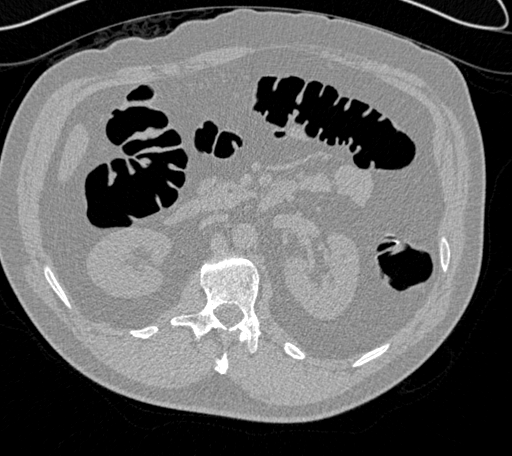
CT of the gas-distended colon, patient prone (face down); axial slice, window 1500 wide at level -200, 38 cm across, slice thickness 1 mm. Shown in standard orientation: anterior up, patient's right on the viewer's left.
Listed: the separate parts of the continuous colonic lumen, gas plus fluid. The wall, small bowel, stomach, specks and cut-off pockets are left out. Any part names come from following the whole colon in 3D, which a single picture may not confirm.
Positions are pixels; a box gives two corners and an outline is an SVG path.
Height: about 11 cm above the iliac crests. Colon lumen: 6 pieces.
1. Right colic (hepatic) flexure running into the ascending colon, on the patient's right: outline M177 149L186 156L185 166L172 162L166 166L182 172L184 180L180 186L165 181L177 194L170 205L163 206L155 193L158 210L141 217L127 214L130 221L127 226L102 227L90 221L85 185L92 171L105 164L109 187L118 174L112 167L113 160H124L128 174L133 175L136 170L129 159L144 169L152 160L137 156Z; 3.0 cm wide; no fluid.
2. Transverse colon near the right colic (hepatic) flexure, on the patient's right: outline M130 107H145L150 110L159 111L166 117V125L162 127L147 126L143 130H136L119 144H115L107 135V124L114 117L113 111H125Z; 1.9 cm wide; no fluid.
3. Right colic (hepatic) flexure, on the patient's right: outline M169 130H173L179 136V143L165 146H146L132 154L126 153L123 149V146L131 141H146L150 139H155Z; 1.2 cm wide; filled with gas.
4. Transverse colon near the right colic (hepatic) flexure, on the patient's right: x1=127 y1=86 x2=152 y2=99; 1.0 cm wide; gas-filled, no fluid.
5. Transverse colon, on the patient's left: outline M263 77L275 78L273 92L282 79L302 80L297 105L313 81L322 85L319 98L327 86L336 91L333 106L348 99L344 111L353 100L366 104L362 118L373 109L378 122L388 119L412 142L411 160L399 168L376 167L372 159L359 167L354 155L360 144L351 151L353 138L340 144L337 135L329 144L327 137L320 139L321 126L309 135V120H295L297 108L287 113L283 126L267 120V109L262 114L254 108Z; 2.9 cm wide; gas-filled, no fluid.
6. Descending colon, on the patient's left: x1=378 y1=246 x2=431 y2=289; 2.6 cm wide; no fluid.
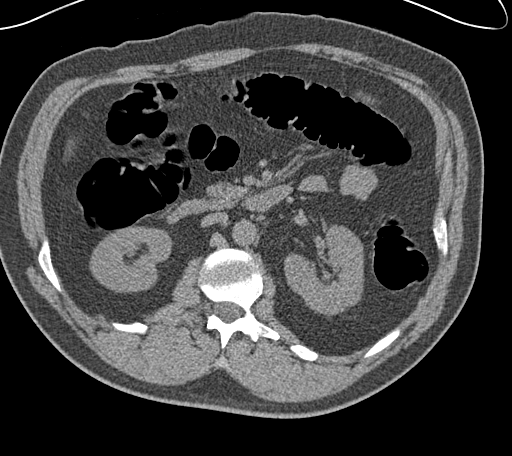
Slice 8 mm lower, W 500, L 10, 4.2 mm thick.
The open lumen of the colon shows in 9 places.
1. Right colic (hepatic) flexure running into the ascending colon, on the patient's right: outline M100 161L114 163L119 178L126 174L128 168L137 172L164 205L142 213L128 224L104 226L101 211L96 208L86 210L78 192L86 175L91 189L98 183L99 177L92 169Z; 3.4 cm wide; filled with gas.
2. Transverse colon running into the right colic (hepatic) flexure, on the patient's right: outline M146 94L151 95L150 101L152 104L143 105L138 114L141 117L153 114L160 115L165 119L164 127L157 134L139 130L124 142H118L110 137L107 124L114 121V117L110 113L122 116L129 115V109L117 103L122 102L131 95Z; 1.8 cm wide; gas-filled, no fluid.
3. Right colic (hepatic) flexure, on the patient's right: outline M149 169L174 185L177 192L172 200L168 201L166 199L156 181L148 173L147 171Z; 1.1 cm wide; filled with gas.
4. Transverse colon, on the patient's right: x1=159 y1=85 x2=175 y2=96; 0.6 cm wide; no fluid.
5. Right colic (hepatic) flexure, on the patient's right: x1=163 y1=166 x2=179 y2=179; 0.6 cm wide; gas-filled, no fluid.
6. Transverse colon, on the patient's left: outline M269 74L279 80L287 77L301 81L304 92L315 86L330 89L341 99L364 106L386 120L395 127L400 139L381 161L365 162L366 153L355 154L353 142L348 148L337 141L334 147L327 141L321 142V132L316 138L309 137L306 124L301 129L295 125L300 119L298 114L288 118L283 127L274 126L269 122V114L258 115L252 104L247 105L251 90L247 84Z; 3.3 cm wide; filled with gas.
7. Descending colon, on the patient's left: x1=375 y1=238 x2=422 y2=288; 2.9 cm wide; filled with gas.
8. Descending colon, on the patient's left: x1=379 y1=227 x2=400 y2=234; 0.6 cm wide; gas-filled, no fluid.
9. Transverse colon, on the patient's left: x1=392 y1=143 x2=408 y2=163; 0.7 cm wide; gas only.
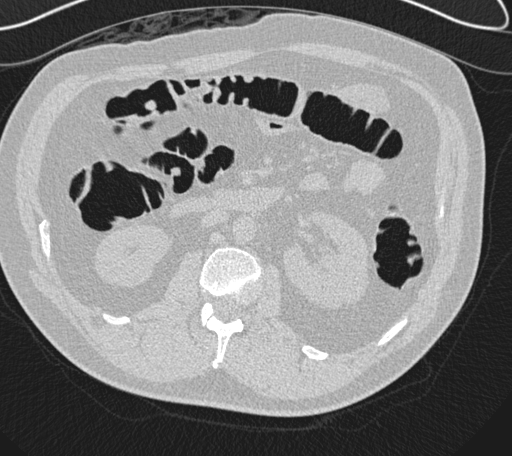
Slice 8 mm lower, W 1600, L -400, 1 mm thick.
The open lumen of the colon shows in 8 places.
1. Ascending colon near the right colic (hepatic) flexure, on the patient's right: x1=70 y1=170 x2=84 y2=200; 0.7 cm wide; no fluid.
2. Right colic (hepatic) flexure running into the ascending colon, on the patient's right: outline M98 162L106 173L112 171L116 167L113 163H116L128 172L155 180L162 190V195L156 191L160 204L152 207L146 189L141 184L148 211L144 209L139 215L131 217L114 215L108 221V229L99 230L89 226L83 220L79 205L91 189L92 171Z; 3.4 cm wide; gas only.
3. Transverse colon near the right colic (hepatic) flexure, on the patient's right: outline M161 80L165 83V87L173 100L174 109H166L161 112L157 109L156 101L150 98L143 103V107L149 111L144 115L134 112L110 117L107 114L106 108L111 99L115 97L126 98L133 91L146 90L152 84Z; 1.4 cm wide; filled with gas.
4. Transverse colon, on the patient's right: x1=170 y1=81 x2=183 y2=93; 0.6 cm wide; gas only.
5. Transverse colon, near the midline: outline M236 76H240L245 83H251L255 77L262 80L275 79L278 89L282 82L293 83L297 90L290 112L285 116L250 107L247 96L241 99V103H235L233 91L228 93L225 103H220L218 99L222 92L219 86L222 80L228 77L232 83H235Z; 2.3 cm wide; filled with gas.
6. Transverse colon, on the patient's left: outline M315 92L322 93L324 98L328 95L336 97L351 108V116L358 110L368 113L365 131L374 119L383 120L388 126L374 148L365 151L353 144L328 139L312 131L303 122L302 113L309 97Z; 2.9 cm wide; gas-filled, no fluid.
7. Descending colon, on the patient's left: outline M395 218L402 219L408 226V234L415 238V240L408 238L406 244L409 247L419 246L418 252L405 256L406 262L411 267L415 260L421 259L419 271L415 275L408 276L399 287L381 278L377 269L380 265L374 258L377 250V235L386 230L379 227L380 223L385 219Z; 2.3 cm wide; filled with gas.
8. Transverse colon, on the patient's left: outline M393 130H395L399 134L401 140V147L397 154L391 157H380L377 155L378 150Z; 1.4 cm wide; gas only.